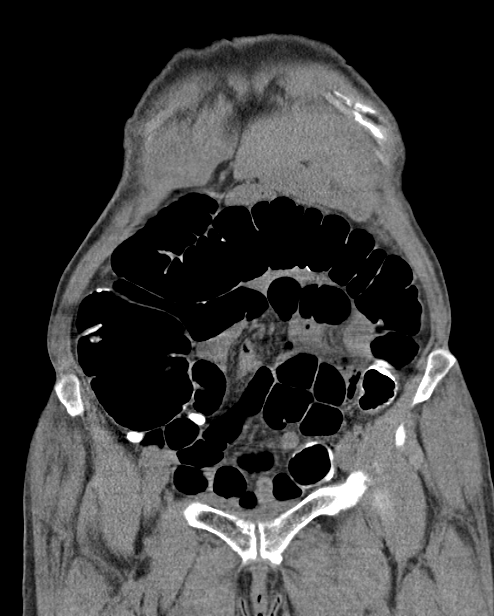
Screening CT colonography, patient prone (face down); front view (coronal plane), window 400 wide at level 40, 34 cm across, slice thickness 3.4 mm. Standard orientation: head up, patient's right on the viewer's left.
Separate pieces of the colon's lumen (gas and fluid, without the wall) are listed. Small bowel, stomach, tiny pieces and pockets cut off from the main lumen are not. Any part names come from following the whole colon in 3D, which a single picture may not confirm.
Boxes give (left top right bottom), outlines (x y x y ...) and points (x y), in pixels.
Colon lumen: 5 pieces.
1. Cecum, on the patient's right: (78 293 191 430); 5.3 cm wide; gas-filled; some tagged residue lies along the wall.
2. Transverse colon, across the midline: outline (191 196 209 198 213 209 204 211 209 220 200 233 186 230 195 238 179 253 153 248 168 258 164 276 175 260 185 264 188 249 201 238 211 247 212 230 227 243 214 226 227 208 244 208 259 233 253 208 279 198 301 207 302 217 317 211 319 226 328 217 342 219 348 227 344 246 353 232 368 234 372 245 364 261 375 251 383 257 355 295 347 287 360 269 340 284 330 275 333 264 320 270 297 262 267 264 225 291 188 301 118 274 112 261 117 249); 3.6 cm wide; no fluid.
3. Sigmoid colon, on the patient's left: (291 450 329 483); 2.0 cm wide; gas-filled; some tagged residue lies along the wall.
4. Transverse colon, on the patient's left: outline (389 256 402 260 410 271 410 280 400 289 402 292 411 287 416 290 415 300 419 312 414 333 388 326 381 315 377 315 373 321 356 303 382 272); 2.5 cm wide; gas-filled, no fluid.
5. Sigmoid colon near the descending colon, on the patient's left: outline (370 370 375 370 379 375 388 377 390 379 393 383 390 390 392 395 387 396 383 401 378 402 374 407 362 407 360 403 361 398 368 394 364 387 366 378 365 376); 1.7 cm wide; gas, with bright residue at its wall.